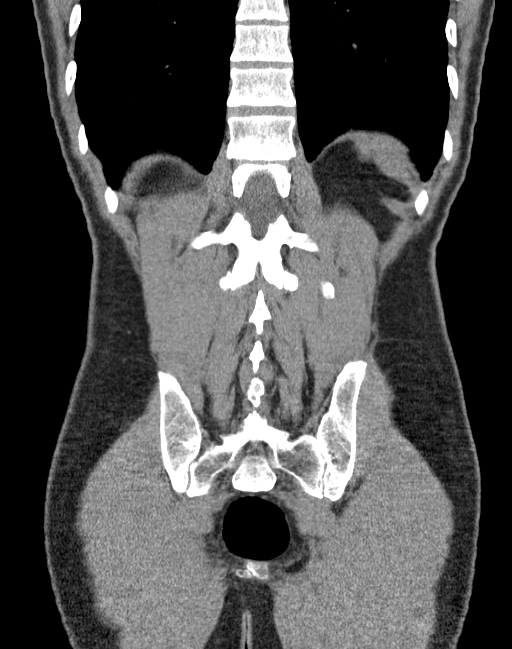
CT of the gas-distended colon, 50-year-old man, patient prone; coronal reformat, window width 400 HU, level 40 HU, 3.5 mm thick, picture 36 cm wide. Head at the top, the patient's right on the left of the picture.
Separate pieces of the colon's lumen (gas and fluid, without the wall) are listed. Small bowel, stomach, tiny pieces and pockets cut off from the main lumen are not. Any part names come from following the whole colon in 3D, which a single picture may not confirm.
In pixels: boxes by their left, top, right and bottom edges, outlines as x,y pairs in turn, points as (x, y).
Colon lumen: one piece.
Rectum near the sigmoid colon, near the midline, at (l=225, t=499, r=286, b=556): 3.7 cm wide, gas-filled, no fluid.